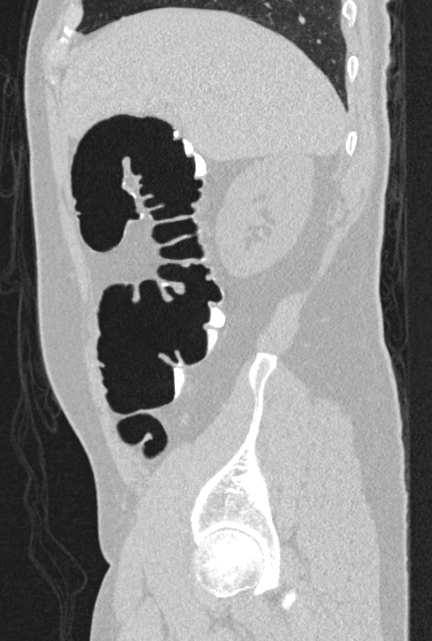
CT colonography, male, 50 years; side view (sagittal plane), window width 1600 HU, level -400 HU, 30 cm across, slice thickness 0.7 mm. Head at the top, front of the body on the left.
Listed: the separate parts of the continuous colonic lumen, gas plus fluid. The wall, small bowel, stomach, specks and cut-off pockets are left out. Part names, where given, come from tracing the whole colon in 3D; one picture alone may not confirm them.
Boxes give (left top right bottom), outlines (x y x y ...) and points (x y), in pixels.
The fluid lies against the posterior wall of the bowel, so the patient is supine (face up).
The plane lies 9 cm right of the midline. The open lumen of the colon shows in 4 places.
1. Stretch from the transverse colon to the ascending colon: outline (118 115 153 117 166 122 177 130 173 140 189 143 192 151 186 157 199 155 204 161 205 173 193 177 201 182 197 199 189 204 193 212 155 219 151 212 165 205 145 205 154 194 141 195 143 184 139 182 143 176 133 173 130 157 124 156 120 161 120 188 134 196 131 197 138 217 126 220 116 244 103 251 95 250 81 233 78 215 82 213 76 210 72 166 86 133 99 122); 3.6 cm wide; under 5% fluid, tagged bright, near 1220 HU, up to 9 mm deep, fluid at (172 129 177 137), (182 142 192 156) and (193 155 205 176).
2. Cecum near the ascending colon: (97 264 224 413); 4.3 cm wide; fluid fills about 5%, tagged bright, near 1030 HU, up to 14 mm deep, fluid at (205 306 224 326), (203 328 216 352) and (172 368 183 398).
3. Ascending colon: outline (188 219 191 219 191 221 196 227 194 233 181 234 172 237 170 240 162 243 158 242 152 235 154 228 158 224 183 221); 1.3 cm wide; no fluid.
4. Ascending colon: (160 236 202 258); 1.3 cm wide; no fluid.